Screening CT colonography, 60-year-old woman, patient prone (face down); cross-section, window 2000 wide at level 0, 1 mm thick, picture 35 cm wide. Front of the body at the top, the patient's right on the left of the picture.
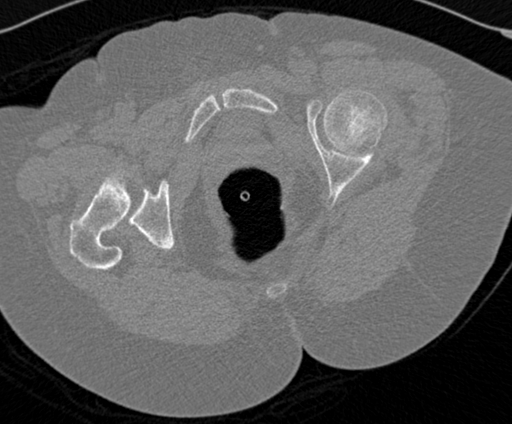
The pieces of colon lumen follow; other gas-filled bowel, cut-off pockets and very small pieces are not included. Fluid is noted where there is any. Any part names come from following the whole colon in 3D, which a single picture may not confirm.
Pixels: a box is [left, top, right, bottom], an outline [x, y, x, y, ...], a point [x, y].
The slice lies about 15 cm below the iliac crests. Colon lumen: one piece.
Colon, near the midline, at [219, 169, 283, 259]: 3.7 cm wide.